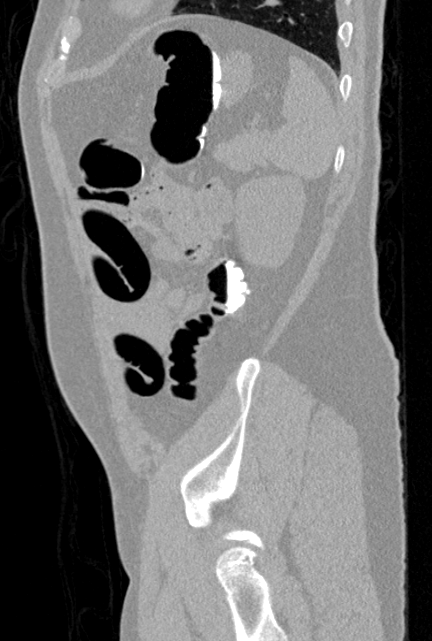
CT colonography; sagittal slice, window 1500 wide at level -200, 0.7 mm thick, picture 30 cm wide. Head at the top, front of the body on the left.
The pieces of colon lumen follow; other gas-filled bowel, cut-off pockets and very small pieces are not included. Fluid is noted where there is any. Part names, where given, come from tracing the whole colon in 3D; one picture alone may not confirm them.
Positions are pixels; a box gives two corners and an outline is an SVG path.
Patient supine (face up): fluid settles along the back wall.
The plane lies 10 cm left of the midline. The open lumen of the colon shows in 4 places.
1. Transverse colon: x1=80 y1=139 x2=144 y2=188; 2.8 cm wide; almost all gas.
2. Descending colon running into the left colic (splenic) flexure: x1=151 y1=31 x2=221 y2=162; 3.7 cm wide; about 10% fluid, tagged (1020 HU), up to 8 mm deep, fluid at x1=210 y1=52 x2=221 y2=111 and x1=195 y1=124 x2=205 y2=149.
3. Descending colon near the sigmoid colon: outline M201 315L209 316L211 325L207 327V334L197 336V343L192 345L194 351L190 353V356L194 360L192 365L195 376L187 383L194 387V391L192 398H186L176 395L172 389V387L178 386L180 382L170 374L171 367L175 365L174 361L169 358L173 352L171 343L178 330L189 329L186 325L187 322L195 320L201 323L203 321Z; 1.5 cm wide.
4. Descending colon: x1=208 y1=262 x2=249 y2=304; 2.2 cm wide; about 65% fluid, contrast-tagged, about 1220 HU, up to 19 mm deep, fluid at x1=223 y1=262 x2=249 y2=304.